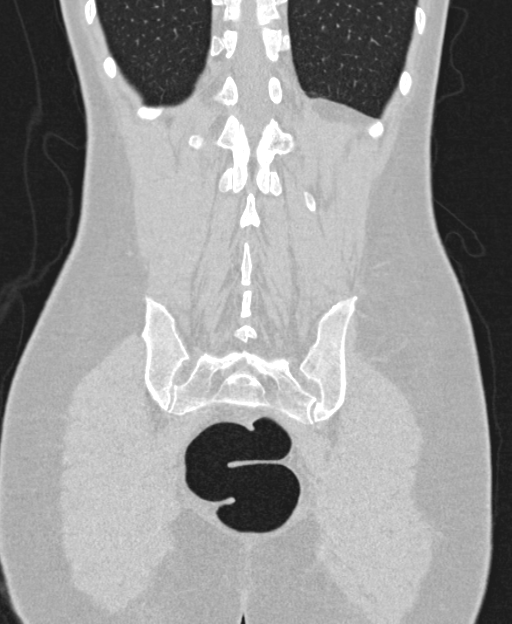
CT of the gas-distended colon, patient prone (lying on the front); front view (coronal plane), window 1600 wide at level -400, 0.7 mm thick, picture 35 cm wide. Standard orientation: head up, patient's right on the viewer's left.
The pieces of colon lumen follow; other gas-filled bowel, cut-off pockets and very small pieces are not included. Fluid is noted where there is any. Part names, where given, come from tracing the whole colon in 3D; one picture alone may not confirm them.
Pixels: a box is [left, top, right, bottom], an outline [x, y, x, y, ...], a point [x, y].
The open lumen of the colon shows in one place.
1. Rectum near the sigmoid colon, across the midline: [186, 418, 299, 532]; 4.1 cm wide.